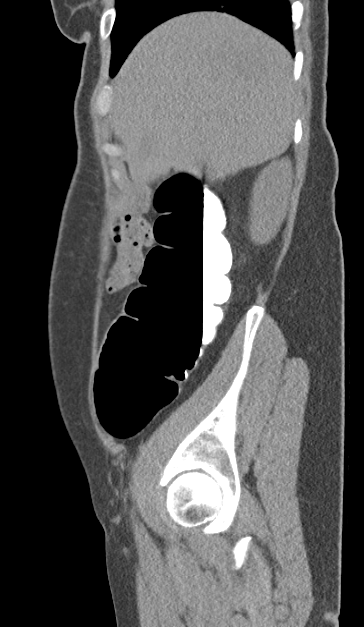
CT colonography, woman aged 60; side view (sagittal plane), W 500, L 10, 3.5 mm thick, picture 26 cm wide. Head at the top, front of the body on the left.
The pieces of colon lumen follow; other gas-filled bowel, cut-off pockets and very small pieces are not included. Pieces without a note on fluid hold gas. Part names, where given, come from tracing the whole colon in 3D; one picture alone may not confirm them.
In pixels: boxes by their left, top, right and bottom edges, outlines as x,y pairs in turn, points as (x, y).
Position: supine, as the fluid layers on the posterior side.
The plane lies 9 cm right of the midline. Colon lumen: one piece.
1. Stretch from the ascending colon to the cecum: outline (179,176,195,181,219,201,224,217,221,234,231,256,224,273,229,281,229,294,225,301,215,305,221,310,221,319,208,343,198,345,192,365,183,368,183,378,177,378,173,372,162,374,176,385,176,394,138,430,117,436,106,428,98,414,96,373,101,370,101,354,113,325,121,317,140,321,137,315,126,311,126,306,134,290,149,286,140,280,149,253,156,247,181,250,158,241,154,231,159,218,176,211,157,208,158,189); 5.5 cm wide; about 15% fluid, tagged (690 HU), up to 23 mm deep, fluid at (l=199, t=188, r=231, b=345).